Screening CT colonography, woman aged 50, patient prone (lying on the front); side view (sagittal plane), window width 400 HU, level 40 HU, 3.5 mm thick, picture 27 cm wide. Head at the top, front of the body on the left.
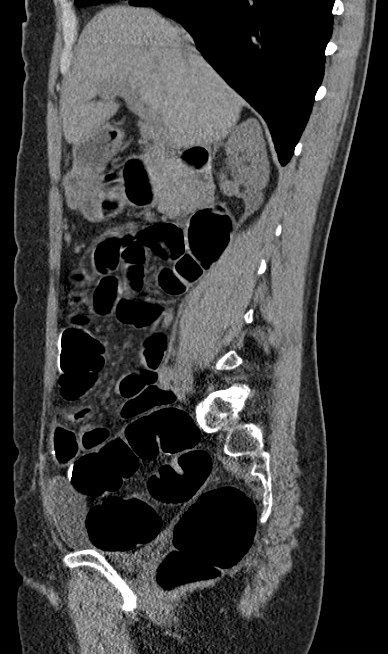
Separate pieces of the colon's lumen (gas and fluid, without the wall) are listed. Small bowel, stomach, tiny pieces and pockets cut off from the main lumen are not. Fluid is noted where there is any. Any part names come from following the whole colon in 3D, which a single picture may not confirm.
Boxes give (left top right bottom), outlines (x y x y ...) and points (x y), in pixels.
The plane lies 4 cm right of the midline. The open lumen of the colon shows in 6 places.
| Part | Place | Width | Content |
| --- | --- | --- | --- |
| transverse colon | (57 330 102 397) | 2.7 cm | fluid fills about 5%, contrast-tagged, about 400 HU, up to 4 mm deep, fluid at (58 341 62 350) and (57 359 62 370) |
| sigmoid colon | outline (116 441 121 441 135 457 137 462 135 469 127 476 124 473 119 475 120 484 117 488 106 487 98 494 86 493 76 487 69 477 70 469 73 469 82 457 91 454 99 455 104 448) | 2.6 cm | a trace of fluid |
| sigmoid colon | (88 497 159 548) | 3.0 cm | gas |
| sigmoid colon | outline (164 409 175 409 186 415 197 431 198 439 191 446 169 452 163 448 160 433 154 428 152 435 156 453 144 457 133 447 126 430 135 422) | 2.4 cm | gas |
| sigmoid colon | outline (195 452 202 452 208 456 210 469 193 493 184 499 168 499 154 495 150 489 150 481 156 479 162 484 163 479 160 472 162 467 163 469 167 467 178 478 184 480 187 478 187 473 180 463 180 458) | 1.8 cm | gas |
| rectum near the sigmoid colon | outline (224 488 239 492 252 505 250 544 227 567 205 562 217 571 213 576 164 585 160 580 164 563 172 554 187 554 175 544 177 525 203 495) | 4.8 cm | gas |